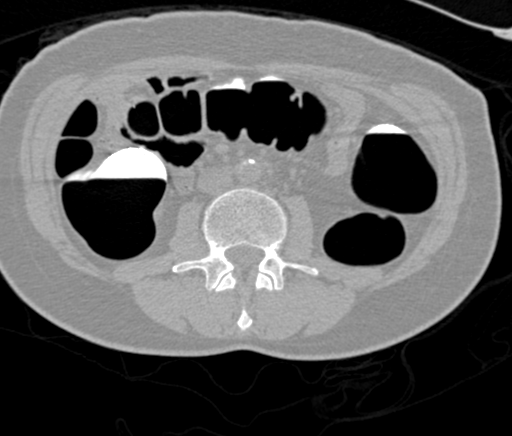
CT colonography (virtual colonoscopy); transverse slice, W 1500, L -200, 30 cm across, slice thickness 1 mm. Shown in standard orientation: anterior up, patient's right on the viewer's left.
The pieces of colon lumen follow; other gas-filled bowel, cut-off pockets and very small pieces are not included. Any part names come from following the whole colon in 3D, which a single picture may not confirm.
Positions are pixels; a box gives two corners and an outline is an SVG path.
Patient prone: fluid settles along the front wall.
Level: about 5 cm above the iliac crests. Colon lumen: 6 pieces.
| Part | Side | Place | Width | Content |
| --- | --- | --- | --- | --- |
| ascending colon | on the patient's right | x1=62 y1=148 x2=165 y2=258 | 4.7 cm | 25% of it is fluid, tagged (920 HU), up to 20 mm deep, fluid at x1=71 y1=148 x2=165 y2=181 |
| transverse colon near the right colic (hepatic) flexure | on the patient's right | x1=129 y1=103 x2=158 y2=135 | 1.6 cm | gas only |
| transverse colon | on the patient's right | x1=159 y1=91 x2=200 y2=134 | 2.1 cm | no fluid |
| transverse colon | near the midline | x1=207 y1=76 x2=324 y2=150 | 3.0 cm | about 5% fluid, tagged (710 HU), up to 8 mm deep, fluid at x1=258 y1=76 x2=283 y2=81 and x1=212 y1=78 x2=245 y2=91 |
| descending colon | on the patient's left | x1=324 y1=213 x2=404 y2=264 | 3.0 cm | no fluid |
| transverse colon | on the patient's left | x1=352 y1=125 x2=436 y2=212 | 4.2 cm | fluid fills about 5%, contrast-tagged, about 1060 HU, up to 6 mm deep, fluid at x1=368 y1=125 x2=405 y2=134 |